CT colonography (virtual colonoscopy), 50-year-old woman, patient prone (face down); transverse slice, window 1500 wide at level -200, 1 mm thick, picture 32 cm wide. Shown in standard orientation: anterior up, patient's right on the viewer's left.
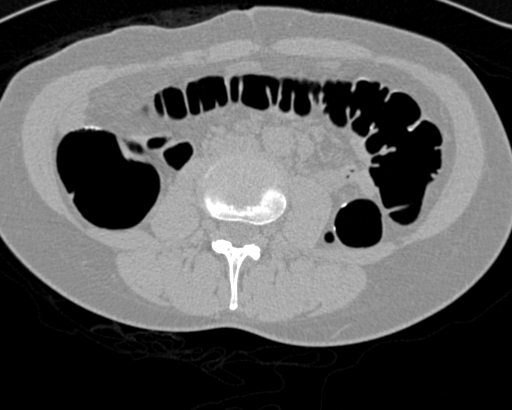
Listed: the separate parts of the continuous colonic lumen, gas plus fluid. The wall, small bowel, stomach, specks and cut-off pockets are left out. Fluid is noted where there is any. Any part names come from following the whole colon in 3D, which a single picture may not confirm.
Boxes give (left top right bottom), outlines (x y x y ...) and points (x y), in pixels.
Level: about 3 cm above the iliac crests. Colon lumen: 8 pieces.
Ascending colon, on the patient's right, at (57 125 159 228): 4.5 cm wide, a little fluid, up to 4 mm deep, fluid at (82 125 101 130). Transverse colon, on the patient's right, at (163 88 185 117): 1.2 cm wide. Transverse colon, near the midline, at (187 77 226 113): 1.5 cm wide. Transverse colon, near the midline, at (231 77 237 100): 0.5 cm wide. Transverse colon, near the midline, at (242 67 278 108): 1.4 cm wide, fluid fills about 5%, up to 5 mm deep, fluid at (250 67 264 74). Transverse colon, on the patient's left, at outline (285 79 290 79 293 81 296 80 299 83 312 83 313 86 319 85 320 89 316 94 316 97 311 89 307 92 307 98 309 101 308 112 304 114 296 112 294 108 295 92 293 90 290 92 289 108 287 110 283 110 280 107 283 81): 1.0 cm wide. Transverse colon, on the patient's left, at outline (361 78 387 89 385 103 393 93 415 102 419 116 405 127 408 132 426 121 441 138 433 147 440 153 439 167 429 173 419 210 408 223 390 213 409 205 386 207 370 172 380 166 374 157 397 148 384 143 372 153 367 149 379 128 372 121 365 135 354 130 359 108 351 117 350 106 345 107 343 125 325 111 327 82 350 83 353 93): 3.1 cm wide. Descending colon, on the patient's left, at (335 200 381 246): 2.7 cm wide.